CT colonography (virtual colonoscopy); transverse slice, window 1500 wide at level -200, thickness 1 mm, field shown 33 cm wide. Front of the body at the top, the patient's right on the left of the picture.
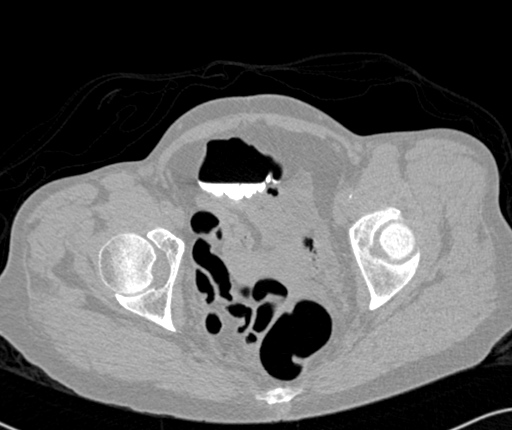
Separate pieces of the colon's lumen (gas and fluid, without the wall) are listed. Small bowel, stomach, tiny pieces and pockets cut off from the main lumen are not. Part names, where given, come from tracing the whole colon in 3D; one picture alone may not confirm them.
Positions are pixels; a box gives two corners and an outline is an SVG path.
Patient supine: fluid settles along the posterior wall.
Level: about 12 cm below the top of the iliac crests. 2 separate pieces of colon lumen.
1. Colonic loop, near the midline: x1=199 y1=138 x2=280 y2=200; 3.5 cm wide; 25% of it is fluid, tagged (1050 HU), fluid at x1=201 y1=175 x2=271 y2=200.
2. Colonic loop, near the midline: outline M303 301L313 302L324 309L330 319V333L325 342L308 355H291V362L300 367L293 378H278L263 365L260 349L278 319L284 314L291 315L296 305Z; 2.8 cm wide; filled with gas.